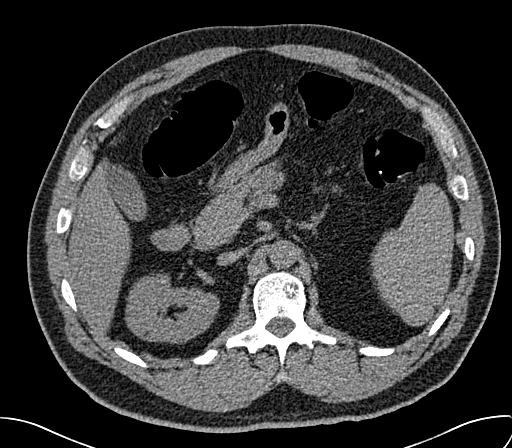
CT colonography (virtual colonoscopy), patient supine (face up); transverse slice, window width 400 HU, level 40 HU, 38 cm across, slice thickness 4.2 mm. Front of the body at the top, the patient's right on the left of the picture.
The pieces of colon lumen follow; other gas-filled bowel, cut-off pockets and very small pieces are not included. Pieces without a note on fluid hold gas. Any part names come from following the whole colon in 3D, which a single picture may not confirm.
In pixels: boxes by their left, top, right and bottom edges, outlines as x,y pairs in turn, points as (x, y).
The slice lies about 12 cm above the iliac crests. 4 separate pieces of colon lumen.
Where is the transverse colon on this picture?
Transverse colon running into the right colic (hepatic) flexure, on the patient's right, outline (214,82,232,88,240,99,236,114,223,112,230,122,230,132,201,163,170,175,154,155,151,140,164,121,175,119,172,113,180,113,176,106,185,95), 3.9 cm wide; on the patient's left, (l=300, t=73, r=349, b=116), 2.5 cm wide.
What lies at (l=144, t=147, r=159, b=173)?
Right colic (hepatic) flexure running into the ascending colon, 0.8 cm wide.
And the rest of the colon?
Descending colon near the splenic flexure, on the patient's left, outline (393,134,418,143,422,153,415,157,413,167,393,173,392,181,386,179,381,168,373,165,380,180,374,184,366,172,370,165,365,146,370,142,374,144,369,161,372,162,384,151,379,141,388,140), 2.4 cm wide.